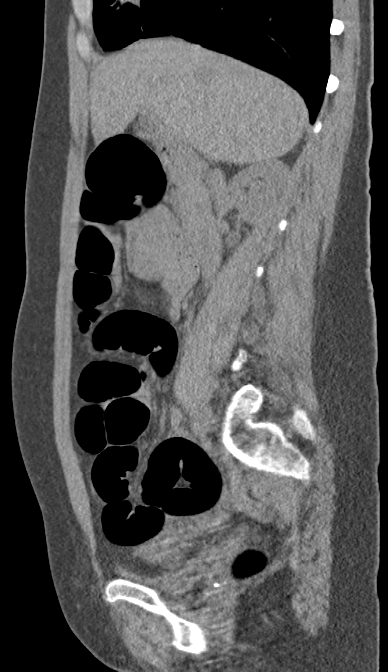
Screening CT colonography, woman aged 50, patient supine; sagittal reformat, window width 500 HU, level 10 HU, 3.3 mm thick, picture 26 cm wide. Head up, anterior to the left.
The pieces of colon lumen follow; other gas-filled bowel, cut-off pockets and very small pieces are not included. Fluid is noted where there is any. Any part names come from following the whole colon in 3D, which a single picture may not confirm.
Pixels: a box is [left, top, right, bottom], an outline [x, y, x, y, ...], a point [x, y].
The plane lies 4 cm right of the midline. Colon lumen: 2 pieces.
| Part | Place | Width |
| --- | --- | --- |
| transverse colon running into the hepatic flexure | [81, 134, 164, 220] | 4.0 cm |
| rectum | [238, 556, 261, 572] | 1.0 cm |